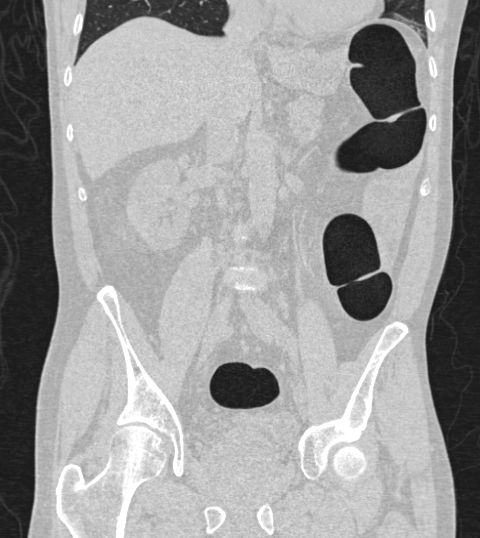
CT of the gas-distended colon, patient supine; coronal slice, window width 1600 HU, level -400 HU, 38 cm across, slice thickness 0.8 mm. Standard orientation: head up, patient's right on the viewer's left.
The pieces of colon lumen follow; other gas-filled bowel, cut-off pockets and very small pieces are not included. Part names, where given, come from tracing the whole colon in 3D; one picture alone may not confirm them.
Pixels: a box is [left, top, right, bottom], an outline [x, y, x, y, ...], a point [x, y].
The open lumen of the colon shows in 4 places.
1. Colon, near the midline: [210, 363, 278, 408]; 3.5 cm wide; filled with gas.
2. Colon, on the patient's left: [323, 214, 391, 320]; 4.1 cm wide; gas-filled, no fluid.
3. Colon, on the patient's left: [337, 109, 425, 171]; 3.5 cm wide; gas-filled, no fluid.
4. Colon, on the patient's left: [349, 25, 419, 118]; 4.4 cm wide; gas only.